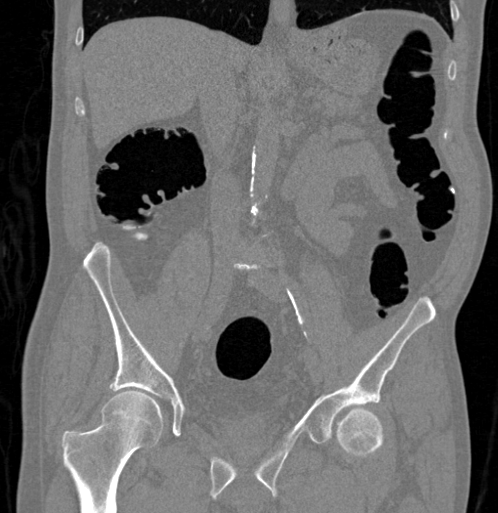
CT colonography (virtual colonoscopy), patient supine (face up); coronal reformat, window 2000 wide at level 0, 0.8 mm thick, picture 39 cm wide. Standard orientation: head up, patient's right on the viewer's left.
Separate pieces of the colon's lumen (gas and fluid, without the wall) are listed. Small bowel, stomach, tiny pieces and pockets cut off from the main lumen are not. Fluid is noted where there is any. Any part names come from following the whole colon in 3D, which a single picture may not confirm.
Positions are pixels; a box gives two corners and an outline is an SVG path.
5 separate pieces of colon lumen.
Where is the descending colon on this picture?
Descending colon running into the left colic (splenic) flexure, on the patient's left, outline M416 31L426 36L430 48L418 50L431 60L428 70L408 73L413 78H432L434 101L429 109V125L407 137L428 141L439 165L428 175L435 178L444 172L453 196V207L446 210L450 218L435 228L419 220L417 204L425 198L415 189L420 183L407 186L398 175L401 161L394 155L389 134L396 124L382 121L377 110L383 97L392 98L385 93L384 81L393 59L406 37Z, 3.2 cm wide; on the patient's left, x1=423 y1=231 x2=434 y2=241, 0.7 cm wide.
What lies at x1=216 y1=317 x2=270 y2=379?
Sigmoid colon near the rectum, 4.0 cm wide.
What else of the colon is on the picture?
Hepatic flexure running into the ascending colon, on the patient's right, x1=97 y1=129 x2=205 y2=221, 4.4 cm wide.
Junction of the sigmoid and descending colon, on the patient's left, x1=370 y1=243 x2=407 y2=306, 2.6 cm wide.